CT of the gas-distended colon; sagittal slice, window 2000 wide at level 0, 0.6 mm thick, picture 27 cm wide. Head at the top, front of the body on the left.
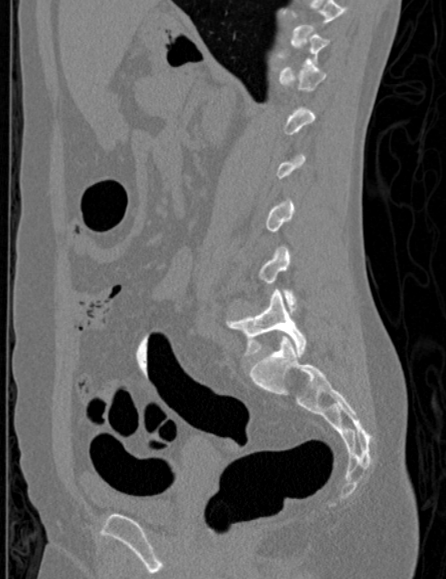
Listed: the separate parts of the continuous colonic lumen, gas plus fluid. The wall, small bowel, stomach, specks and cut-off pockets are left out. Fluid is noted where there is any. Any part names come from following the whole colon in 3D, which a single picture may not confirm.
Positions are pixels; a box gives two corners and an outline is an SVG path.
Position: prone (face down), as the fluid layers on the anterior side.
The plane lies 2 cm left of the midline. 4 separate pieces of colon lumen.
| Part | Place | Width | Content |
| --- | --- | --- | --- |
| transverse colon | x1=82 y1=181 x2=126 y2=230 | 2.6 cm | gas |
| sigmoid colon | outline M105 433L118 441L137 460L157 458L164 461L172 474L169 485L158 493L144 495L125 493L110 485L96 469L90 453L92 441Z | 2.2 cm | gas |
| sigmoid colon | outline M152 333H159L167 340L179 367L193 381L220 397H231L243 404L248 415L244 425L245 443L193 426L160 396L136 356L141 341Z | 2.4 cm | about 5% fluid, contrast-tagged, about 860 HU, up to 9 mm deep, fluid at x1=136 y1=336 x2=149 y2=376 |
| rectum | outline M307 441L323 442L330 450L331 469L323 485L306 497L286 495L274 514L237 520L222 531L207 522V505L220 490L222 474L231 463L254 453L284 452Z | 3.7 cm | gas |